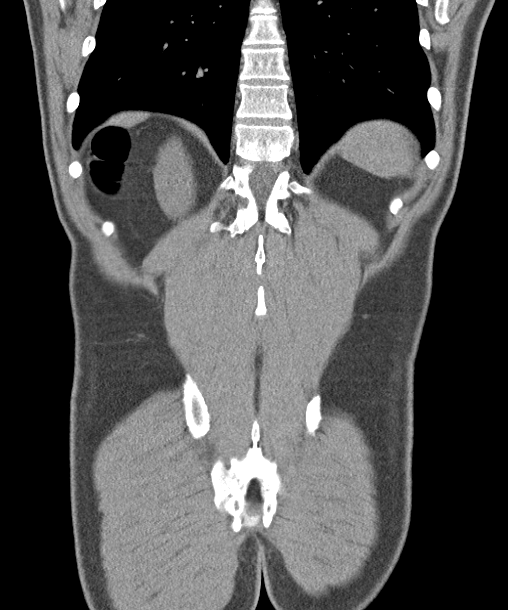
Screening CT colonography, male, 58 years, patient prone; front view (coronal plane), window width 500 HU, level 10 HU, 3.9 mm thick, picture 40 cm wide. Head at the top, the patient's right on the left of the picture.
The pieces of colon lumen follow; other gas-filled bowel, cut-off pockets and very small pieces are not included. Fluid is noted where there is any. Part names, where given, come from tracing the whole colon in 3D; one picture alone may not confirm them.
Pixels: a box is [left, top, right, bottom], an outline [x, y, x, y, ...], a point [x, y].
2 separate pieces of colon lumen.
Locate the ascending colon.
Right colic (hepatic) flexure running into the ascending colon, on the patient's right, [92, 128, 128, 161], 2.5 cm wide; on the patient's right, [92, 162, 121, 187], 1.4 cm wide.